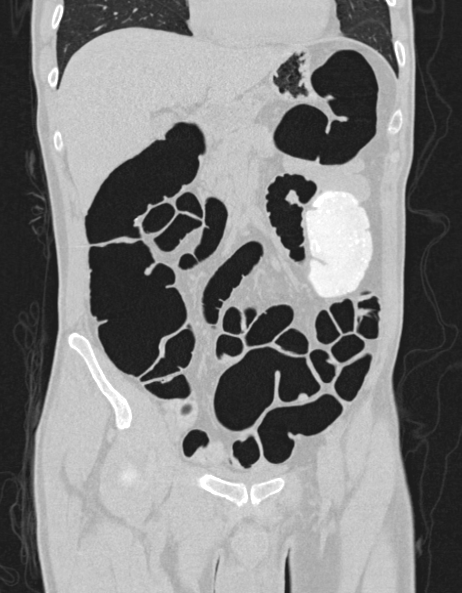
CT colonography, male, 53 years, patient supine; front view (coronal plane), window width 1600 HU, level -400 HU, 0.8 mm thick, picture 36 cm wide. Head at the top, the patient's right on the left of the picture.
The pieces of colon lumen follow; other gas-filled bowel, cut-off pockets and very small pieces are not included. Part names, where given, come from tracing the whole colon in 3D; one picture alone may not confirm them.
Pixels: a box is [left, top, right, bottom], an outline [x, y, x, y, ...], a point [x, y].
7 separate pieces of colon lumen.
1. Hepatic flexure running into the ascending colon, on the patient's right: outline [179, 123, 195, 125, 202, 134, 204, 150, 197, 156, 193, 178, 182, 183, 172, 196, 163, 195, 162, 200, 148, 203, 132, 220, 139, 237, 123, 235, 90, 243, 86, 216, 101, 185, 120, 165, 156, 140, 165, 140, 168, 131]; 4.0 cm wide; gas-filled, no fluid.
2. Cecum, on the patient's right: [89, 241, 185, 376]; 5.3 cm wide; filled with gas.
3. Sigmoid colon, near the midline: outline [265, 347, 286, 356, 303, 357, 319, 387, 310, 395, 301, 391, 295, 398, 283, 400, 279, 395, 281, 372, 276, 369, 269, 405, 252, 424, 231, 429, 218, 419, 215, 411, 220, 378, 250, 350]; 4.2 cm wide; gas only.
4. Sigmoid colon, on the patient's left: outline [325, 394, 334, 397, 341, 407, 340, 413, 318, 432, 304, 434, 287, 431, 287, 436, 293, 441, 288, 457, 280, 462, 269, 461, 264, 455, 258, 432, 266, 415, 277, 408, 313, 403]; 2.3 cm wide; filled with gas.
5. Splenic flexure running into the transverse colon, on the patient's left: outline [342, 50, 359, 53, 374, 75, 374, 134, 342, 163, 321, 163, 318, 155, 312, 160, 282, 151, 274, 139, 275, 131, 286, 113, 297, 105, 306, 104, 320, 111, 327, 120, 326, 134, 333, 121, 349, 119, 334, 113, 329, 101, 335, 97, 330, 93, 320, 95, 311, 80, 317, 69]; 3.8 cm wide; no fluid.
6. Transverse colon, on the patient's left: [306, 190, 370, 296]; 4.7 cm wide; filled with fluid, tagged bright, near 330 HU.
7. Sigmoid colon, on the patient's left: outline [367, 354, 370, 356, 369, 365, 359, 388, 351, 399, 343, 398, 335, 388, 335, 383, 338, 377, 343, 368, 351, 365]; 1.9 cm wide; gas only.